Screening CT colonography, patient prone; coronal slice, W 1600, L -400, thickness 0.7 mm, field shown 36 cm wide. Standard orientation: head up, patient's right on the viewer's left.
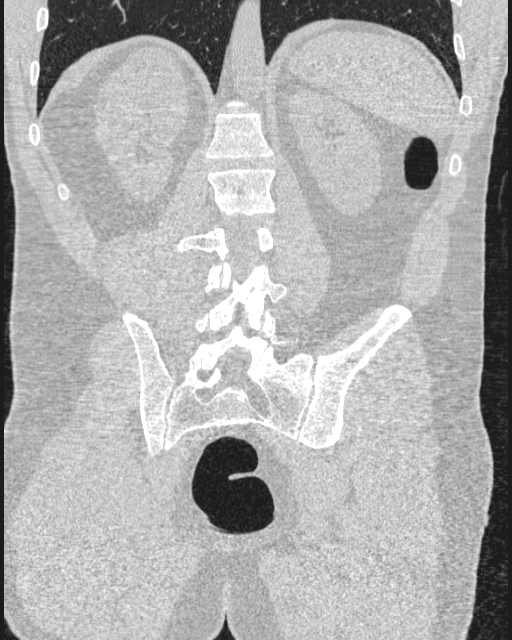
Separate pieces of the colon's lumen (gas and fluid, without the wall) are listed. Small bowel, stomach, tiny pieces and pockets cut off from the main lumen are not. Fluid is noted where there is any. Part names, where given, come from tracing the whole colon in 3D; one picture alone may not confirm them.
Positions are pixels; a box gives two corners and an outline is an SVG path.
The open lumen of the colon shows in 2 places.
1. Rectum near the sigmoid colon, near the midline: x1=192 y1=437 x2=273 y2=533; 3.7 cm wide.
2. Descending colon, on the patient's left: x1=405 y1=137 x2=437 y2=188; 2.2 cm wide.